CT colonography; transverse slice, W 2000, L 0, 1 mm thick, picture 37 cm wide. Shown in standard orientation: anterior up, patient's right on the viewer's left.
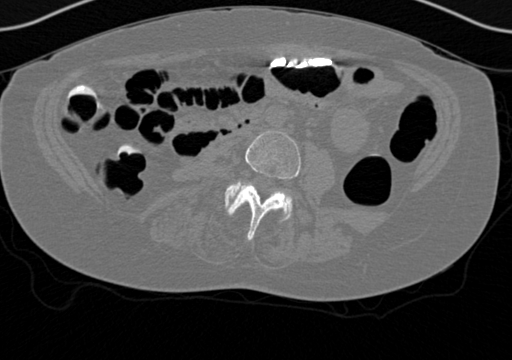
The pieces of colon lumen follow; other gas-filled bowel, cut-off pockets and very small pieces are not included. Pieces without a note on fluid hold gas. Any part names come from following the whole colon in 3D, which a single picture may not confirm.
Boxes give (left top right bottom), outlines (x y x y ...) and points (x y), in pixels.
Position: prone (lying on the front), as the fluid layers on the front side.
The slice lies about 3 cm above the iliac crests. 7 separate pieces of colon lumen.
| Part | Side | Place | Width | Content |
| --- | --- | --- | --- | --- |
| transverse colon near the right colic (hepatic) flexure | on the patient's right | (62 120 77 131) | 0.6 cm | gas |
| transverse colon near the right colic (hepatic) flexure | on the patient's right | (69 85 95 120) | 1.8 cm | 35% of it is fluid, tagged bright, near 720 HU, up to 11 mm deep, fluid at (69 85 95 99) |
| transverse colon near the right colic (hepatic) flexure | on the patient's right | (95 114 108 129) | 0.6 cm | gas |
| ascending colon near the right colic (hepatic) flexure | on the patient's right | (107 153 144 194) | 1.9 cm | gas, with bright residue at its wall |
| transverse colon | on the patient's left | (271 58 339 96) | 2.5 cm | about 30% fluid, tagged (1960 HU), up to 10 mm deep, fluid at (271 58 332 71) |
| descending colon | on the patient's left | (344 157 390 204) | 3.1 cm | gas |
| sigmoid colon near the descending colon | on the patient's left | outline (421 96 427 97 431 101 435 113 435 132 430 139 424 139 424 144 415 157 409 161 403 161 392 153 391 140 400 129 401 116 406 107 418 101) | 2.5 cm | gas |